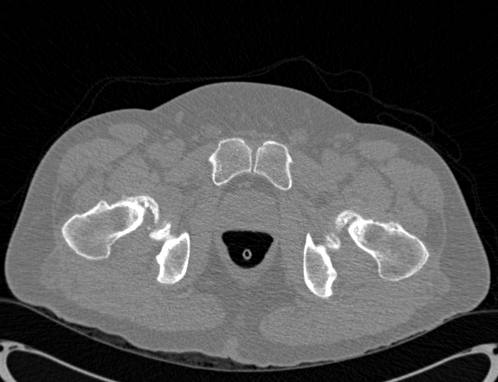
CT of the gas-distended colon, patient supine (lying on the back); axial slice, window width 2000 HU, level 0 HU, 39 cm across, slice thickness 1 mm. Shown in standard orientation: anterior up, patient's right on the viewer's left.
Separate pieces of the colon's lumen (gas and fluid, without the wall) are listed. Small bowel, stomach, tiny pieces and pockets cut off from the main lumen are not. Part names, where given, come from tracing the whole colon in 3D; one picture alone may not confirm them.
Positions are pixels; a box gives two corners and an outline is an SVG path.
Height: about 17 cm below the top of the iliac crests. One piece of colon lumen.
Rectum, near the midline, at x1=223 y1=231 x2=272 y2=266: 2.6 cm wide, gas only.
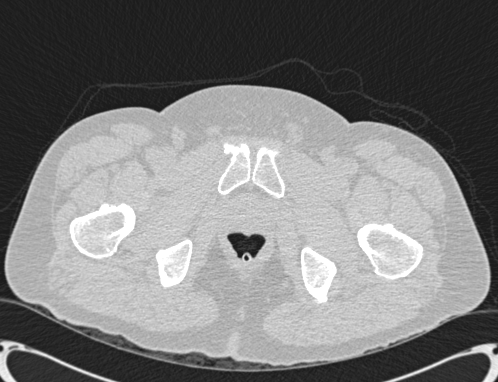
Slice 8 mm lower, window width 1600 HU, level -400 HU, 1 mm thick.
The open lumen of the colon shows in one place.
Rectum, near the midline, at outline M231 234H242L247 238H249L252 235H259L263 238L264 241L254 256H252L248 251H244L240 257L238 256L237 251L233 247V244L228 238V236Z: 1.3 cm wide, no fluid.
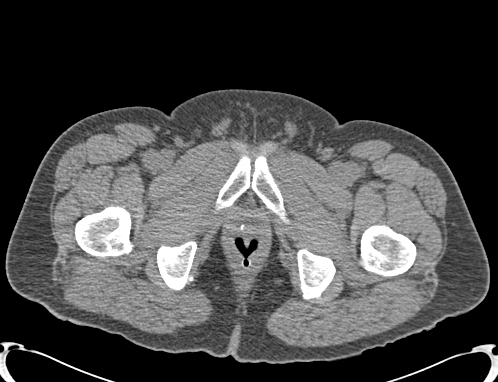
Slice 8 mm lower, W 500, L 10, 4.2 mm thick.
Colon lumen: one piece.
Rectum, near the midline, at x1=236 y1=240 x2=254 y2=256: 0.4 cm wide, gas only.